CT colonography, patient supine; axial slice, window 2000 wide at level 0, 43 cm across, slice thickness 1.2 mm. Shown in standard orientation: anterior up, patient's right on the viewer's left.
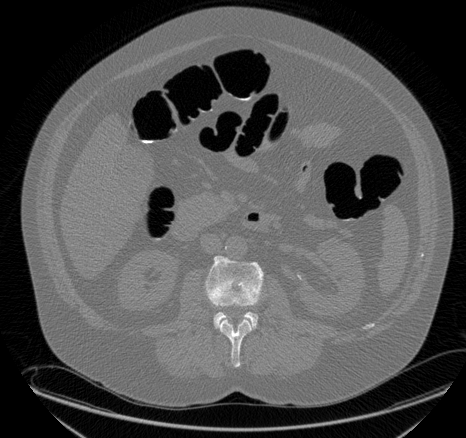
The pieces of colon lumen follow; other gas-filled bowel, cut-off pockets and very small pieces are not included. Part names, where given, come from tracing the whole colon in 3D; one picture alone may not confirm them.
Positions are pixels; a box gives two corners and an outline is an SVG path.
The slice lies about 6 cm above the top of the iliac crests. The open lumen of the colon shows in 5 places.
Transverse colon, on the patient's right, at x1=133 y1=91 x2=175 y2=139: 3.4 cm wide, gas, with bright residue at its wall. Right colic (hepatic) flexure, on the patient's right, at x1=148 y1=187 x2=173 y2=239: 1.8 cm wide, gas only. Transverse colon, on the patient's right, at outline M193 66L201 70L203 66H207L213 73L221 92L216 98L209 101L208 109L198 106L196 108L198 114L194 117L188 114L186 117L189 121L184 123L180 119L176 106L167 95L169 90L164 86L176 75Z: 3.6 cm wide, no fluid. Transverse colon, near the midline, at x1=214 y1=50 x2=269 y2=97: 3.9 cm wide, gas, with bright residue at its wall. Descending colon, on the patient's left, at outline M376 155L393 158L398 162L402 173L398 169L396 171L399 183L386 196H377L379 203L376 207L367 209L357 217H338L333 210L335 204L326 197L325 171L335 163L349 166L354 172L353 193L360 200L363 197L361 169L365 162Z: 3.3 cm wide, gas only.